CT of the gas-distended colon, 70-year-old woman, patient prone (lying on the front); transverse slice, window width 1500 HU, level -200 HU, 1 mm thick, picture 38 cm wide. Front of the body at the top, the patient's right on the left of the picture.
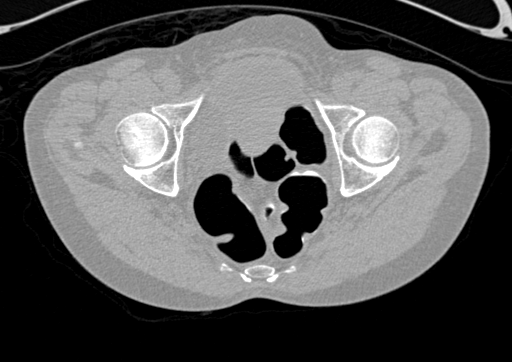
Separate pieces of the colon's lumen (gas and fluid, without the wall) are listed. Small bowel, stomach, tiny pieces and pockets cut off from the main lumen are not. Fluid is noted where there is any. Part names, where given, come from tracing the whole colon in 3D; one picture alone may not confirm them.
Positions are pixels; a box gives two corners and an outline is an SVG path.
The slice lies about 11 cm below the iliac crests. 3 separate pieces of colon lumen.
| Part | Side | Place | Width | Content |
| --- | --- | --- | --- | --- |
| sigmoid colon near the rectum | near the midline | outline M214 175L228 178L231 193L253 217L265 245L260 256L246 261L233 259L218 245L228 243L235 235L232 232L212 235L200 224L194 208L195 197L201 184Z | 3.3 cm | gas |
| sigmoid colon | on the patient's left | outline M300 172H311L313 174L309 177L320 179L325 188L326 204L319 210L321 219L317 226L310 232L301 233L299 250L282 257L276 252L273 243L276 237L288 230L282 215L289 210V206L281 200L279 187L290 177H301L298 175Z | 3.0 cm | under 5% fluid, contrast-tagged, about 620 HU, up to 4 mm deep, fluid at x1=299 y1=172 x2=313 y2=176 |
| sigmoid colon | on the patient's left | x1=280 y1=107 x2=325 y2=163 | 2.6 cm | gas |